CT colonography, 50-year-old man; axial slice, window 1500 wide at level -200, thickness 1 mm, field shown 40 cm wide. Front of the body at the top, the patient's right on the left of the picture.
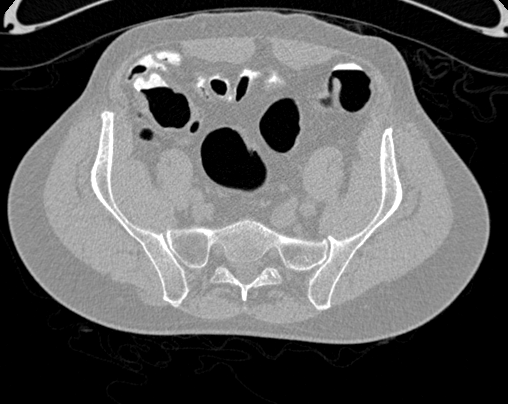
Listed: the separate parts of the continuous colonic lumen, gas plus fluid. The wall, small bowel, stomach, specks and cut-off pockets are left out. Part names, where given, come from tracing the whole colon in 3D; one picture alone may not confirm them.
Positions are pixels; a box gives two corners and an outline is an SVG path.
Patient prone (face down): fluid settles along the front wall.
Level: about 5 cm below the top of the iliac crests. The open lumen of the colon shows in 4 places.
| Part | Side | Place | Width | Content |
| --- | --- | --- | --- | --- |
| colon | on the patient's right | outline M142 73L146 78L152 73L157 74L175 94L184 96L189 117L182 126H163L158 122L150 110L147 95L135 85L136 78Z | 2.6 cm | fluid fills about 25%, tagged (520 HU), up to 13 mm deep, fluid at x1=135 y1=73 x2=169 y2=89 |
| rectosigmoid region | near the midline | x1=201 y1=128 x2=265 y2=189 | 3.6 cm | filled with gas |
| sigmoid colon | near the midline | x1=260 y1=99 x2=299 y2=151 | 3.0 cm | filled with gas |
| sigmoid colon | on the patient's left | x1=332 y1=63 x2=369 y2=111 | 2.2 cm | fluid fills about 15%, contrast-tagged, about 720 HU, up to 7 mm deep, fluid at x1=333 y1=63 x2=362 y2=71 |